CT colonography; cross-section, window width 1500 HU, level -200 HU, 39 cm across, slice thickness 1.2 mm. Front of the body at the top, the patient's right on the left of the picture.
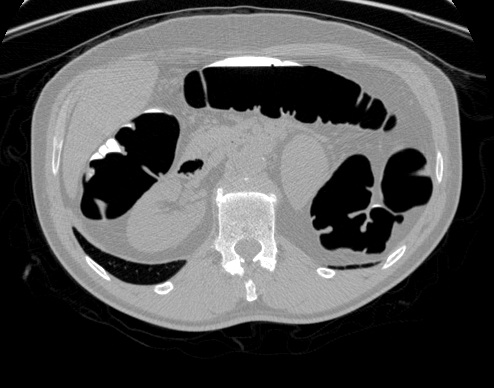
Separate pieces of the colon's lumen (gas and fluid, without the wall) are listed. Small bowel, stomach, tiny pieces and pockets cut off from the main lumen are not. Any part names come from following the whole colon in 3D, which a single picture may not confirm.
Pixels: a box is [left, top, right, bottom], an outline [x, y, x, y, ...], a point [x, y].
The fluid lies against the anterior wall of the bowel, so the patient is prone (lying on the front).
The slice lies about 12 cm above the top of the iliac crests. 6 separate pieces of colon lumen.
Loop of colon, on the patient's right, at outline [148, 109, 165, 110, 178, 124, 170, 166, 164, 173, 156, 174, 141, 164, 141, 169, 156, 180, 128, 209, 109, 218, 108, 204, 94, 197, 100, 218, 86, 216, 81, 209, 83, 179, 87, 183, 95, 174, 89, 158, 108, 140, 116, 142, 120, 154, 126, 156, 125, 146, 115, 136, 122, 128, 134, 131, 133, 120]: 3.9 cm wide, fluid fills about 5%, contrast-tagged, about 1010 HU, fluid at [144, 109, 168, 114] and [89, 140, 120, 161]. Loop of colon, on the patient's right, at [184, 71, 205, 107]: 1.5 cm wide, no fluid. Loop of colon, on the patient's left, at outline [234, 57, 268, 57, 324, 69, 358, 85, 356, 107, 366, 94, 370, 98, 366, 111, 376, 99, 386, 113, 381, 124, 371, 128, 362, 127, 359, 121, 324, 122, 318, 114, 312, 122, 305, 122, 295, 117, 295, 109, 291, 114, 288, 109, 284, 112, 282, 106, 277, 117, 262, 113, 259, 104, 244, 110, 213, 107, 208, 100, 203, 70, 209, 64]: 4.0 cm wide, 10% of it is fluid, contrast-tagged, about 900 HU, up to 9 mm deep, fluid at [207, 57, 301, 68]. Loop of colon, on the patient's left, at outline [354, 155, 367, 159, 373, 181, 372, 185, 365, 186, 370, 192, 366, 207, 348, 212, 346, 216, 352, 219, 365, 215, 359, 226, 361, 233, 374, 221, 370, 216, 374, 208, 402, 217, 400, 222, 392, 222, 384, 248, 379, 252, 367, 252, 367, 247, 361, 250, 347, 246, 327, 248, 320, 236, 329, 234, 333, 227, 329, 224, 317, 229, 313, 225, 314, 198, 338, 168]: 3.2 cm wide, gas only. Loop of colon, on the patient's left, at [382, 149, 431, 211]: 2.9 cm wide, gas only. Loop of colon, on the patient's left, at [384, 116, 394, 129]: 0.6 cm wide, no fluid.